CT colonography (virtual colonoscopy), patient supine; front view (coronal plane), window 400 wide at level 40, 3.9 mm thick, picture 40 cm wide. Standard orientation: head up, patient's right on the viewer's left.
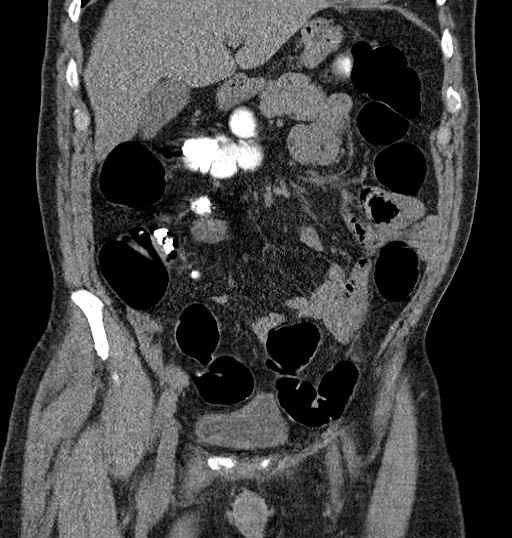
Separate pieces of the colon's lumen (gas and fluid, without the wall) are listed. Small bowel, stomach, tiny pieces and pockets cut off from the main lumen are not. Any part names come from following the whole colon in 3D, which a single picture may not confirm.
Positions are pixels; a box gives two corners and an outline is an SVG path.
13 separate pieces of colon lumen.
1. Ascending colon, on the patient's right: outline M111 242L112 253L123 244L164 276L166 284L155 302L145 307L132 305L111 285L102 270L100 260L103 248Z; 3.5 cm wide; gas only.
2. Hepatic flexure, on the patient's right: x1=101 y1=142 x2=163 y2=206; 4.4 cm wide; gas-filled, no fluid.
3. Ascending colon near the cecum, on the patient's right: outline M156 230L167 231V233L173 241V249L171 251L166 249L159 242V239L155 237L154 232Z; 1.0 cm wide; fluid-filled, almost no gas, contrast-tagged, about 1540 HU.
4. Sigmoid colon, on the patient's right: x1=177 y1=307 x2=217 y2=364; 3.0 cm wide; gas-filled, no fluid.
5. Transverse colon, on the patient's right: x1=182 y1=135 x2=261 y2=177; 3.0 cm wide; fluid-filled, almost no gas, contrast-tagged, about 400 HU.
6. Sigmoid colon, on the patient's right: x1=200 y1=360 x2=252 y2=403; 2.3 cm wide; gas only.
7. Transverse colon, near the midline: x1=230 y1=109 x2=256 y2=136; 1.9 cm wide; fluid-filled, almost no gas, tagged (290 HU).
8. Sigmoid colon, on the patient's left: x1=267 y1=324 x2=317 y2=370; 3.0 cm wide; gas only.
9. Sigmoid colon, on the patient's left: outline M342 363L352 366L355 375L335 415L330 413L321 423L308 424L296 419L281 404L279 395L284 386L282 383L287 380L295 382L293 386L295 391L301 388L303 382L312 387L314 395L308 405L310 410H317L321 406L319 401L329 402L327 396L320 394V385L324 377L328 373H335L336 368Z; 2.1 cm wide; no fluid.
10. Descending colon running into the splenic flexure, on the patient's left: x1=352 y1=47 x2=419 y2=117; 3.3 cm wide; no fluid.
11. Descending colon, on the patient's left: x1=359 y1=102 x2=406 y2=143; 2.8 cm wide; gas only.
12. Descending colon, on the patient's left: x1=376 y1=143 x2=424 y2=192; 3.4 cm wide; no fluid.
13. Sigmoid-descending junction, on the patient's left: x1=376 y1=248 x2=416 y2=299; 2.8 cm wide; filled with gas.